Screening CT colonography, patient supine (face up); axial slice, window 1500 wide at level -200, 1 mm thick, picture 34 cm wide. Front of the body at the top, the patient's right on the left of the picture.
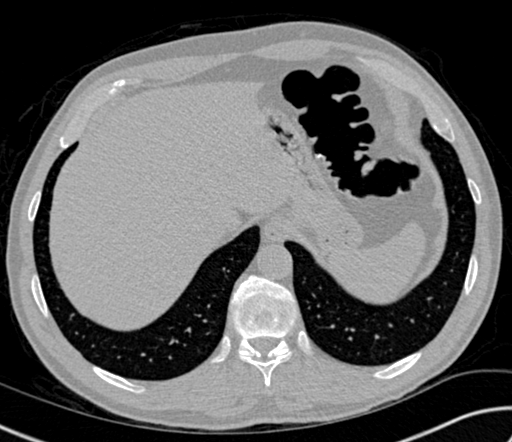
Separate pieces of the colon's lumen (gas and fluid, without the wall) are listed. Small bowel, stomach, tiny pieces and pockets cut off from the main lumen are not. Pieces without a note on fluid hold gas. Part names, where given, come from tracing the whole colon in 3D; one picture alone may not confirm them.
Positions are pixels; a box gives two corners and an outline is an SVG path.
Level: about 19 cm above the iliac crests. The open lumen of the colon shows in one place.
1. Transverse colon near the splenic flexure, on the patient's left: outline M332 66L350 70L358 85L330 98L340 103L357 96L352 108L366 109L367 116L348 125L368 124L373 130L371 141L357 143L367 148L353 151L355 162L364 155L369 159L360 176L385 159L404 162L418 170L408 188L398 185L390 195L353 194L339 187L341 178L332 175L327 156L315 152L318 136H310L299 121L308 106L296 107L282 84L294 71L319 79Z; 2.6 cm wide.
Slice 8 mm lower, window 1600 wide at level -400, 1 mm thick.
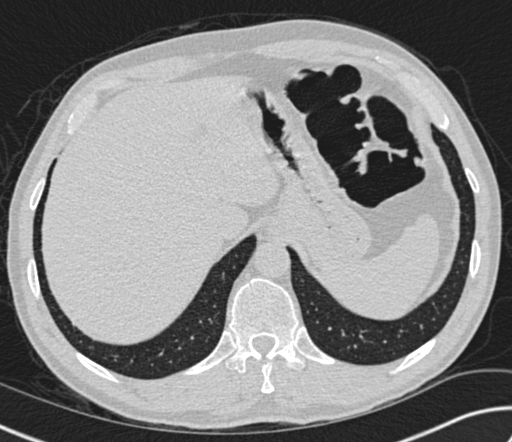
One piece of colon lumen.
1. Splenic flexure running into the transverse colon, on the patient's left: outline M342 65L358 72L360 84L337 99L342 105L352 98L359 102L355 110L364 116L353 126L369 132L343 164L358 162L354 171L362 176L373 151L386 152L390 163L392 154L408 155L406 147H392L377 135L367 103L373 97L384 98L404 116L421 156L412 161L422 169V179L374 206L352 199L340 186L307 127L310 112L297 108L286 88L310 73L303 70L330 77Z; 2.9 cm wide.
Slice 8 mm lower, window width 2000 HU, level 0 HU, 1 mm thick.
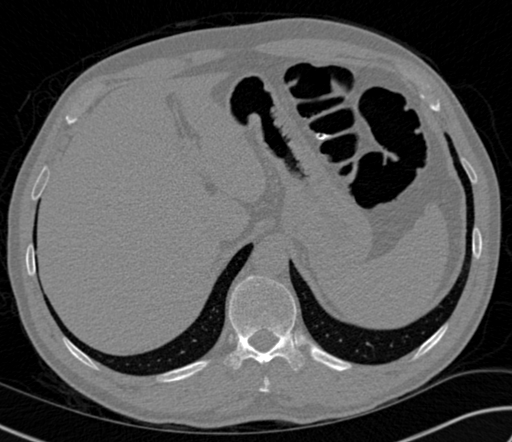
The open lumen of the colon shows in 5 places.
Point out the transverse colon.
On the patient's left, outline M302 63L316 68L329 66L344 68L349 71L352 77L350 87L331 74L329 92L315 97H296L290 88L297 84L299 77L297 76L287 81L284 77L289 68Z, 2.0 cm wide; on the patient's left, outline M338 97L342 98V100L316 113L312 112L308 117L302 116L297 108L299 104L324 101Z, 0.9 cm wide; on the patient's left, outline M343 109H348L351 111L353 121L350 126L332 133L315 131L310 127V124L316 120Z, 1.3 cm wide; on the patient's left, x1=321 y1=134 x2=355 y2=161, 1.5 cm wide; splenic flexure running into the transverse colon, on the patient's left, outline M374 87L399 94L405 102L402 109L414 111L419 125L413 133L422 135L425 154L423 165L414 169L413 179L393 198L364 207L356 201L350 186L357 176L360 159L371 152L381 153L383 166L388 159L392 162L400 159L375 138L360 111L362 95Z, 2.7 cm wide.